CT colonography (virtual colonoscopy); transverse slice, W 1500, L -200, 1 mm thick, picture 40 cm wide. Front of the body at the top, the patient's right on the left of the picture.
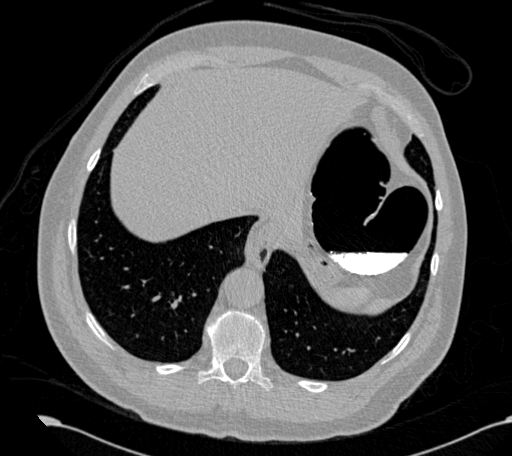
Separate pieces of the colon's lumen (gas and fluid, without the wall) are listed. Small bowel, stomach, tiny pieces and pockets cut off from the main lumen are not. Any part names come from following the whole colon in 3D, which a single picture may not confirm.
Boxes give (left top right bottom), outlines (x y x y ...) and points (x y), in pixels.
Position: supine (lying on the back), as the fluid layers on the back side.
Height: about 17 cm above the iliac crests. One piece of colon lumen.
Loop of colon, on the patient's left, at (311 128 427 274): 5.1 cm wide, fluid fills about 10%, tagged bright, near 1430 HU, up to 20 mm deep, fluid at (328 250 407 274).